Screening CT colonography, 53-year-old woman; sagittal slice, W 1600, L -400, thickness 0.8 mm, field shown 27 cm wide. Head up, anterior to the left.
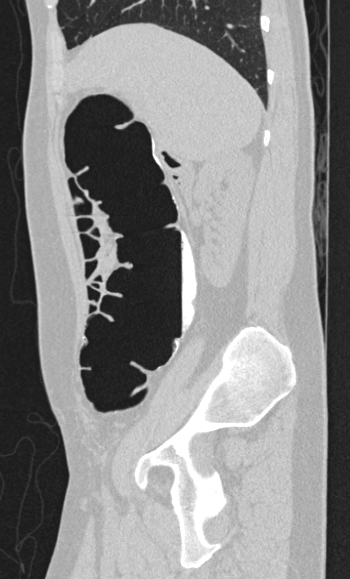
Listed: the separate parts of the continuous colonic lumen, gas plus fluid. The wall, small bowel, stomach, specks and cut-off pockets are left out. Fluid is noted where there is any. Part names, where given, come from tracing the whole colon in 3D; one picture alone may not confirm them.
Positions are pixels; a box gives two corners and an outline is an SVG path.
Position: supine, as the fluid layers on the back side.
The plane lies 6 cm right of the midline. One piece of colon lumen.
1. Stretch from the ascending colon to the cecum: outline M99 94L117 99L132 115L115 129L140 122L149 133L160 183L176 210L175 221L163 228L184 233L195 278L194 313L172 339L168 359L154 369L128 363L145 375L129 394L146 389L142 399L106 411L87 397L81 371L92 368L81 365L80 355L89 341L88 319L99 314L115 321L100 310L105 295L123 296L107 289L109 277L134 265L119 261L117 239L124 236L113 231L110 215L99 206L103 202L81 187L77 177L89 166L73 172L67 165L64 138L80 102Z; 5.5 cm wide; 5% of it is fluid, tagged (600 HU), up to 13 mm deep, fluid at x1=179 y1=231 x2=195 y2=332.